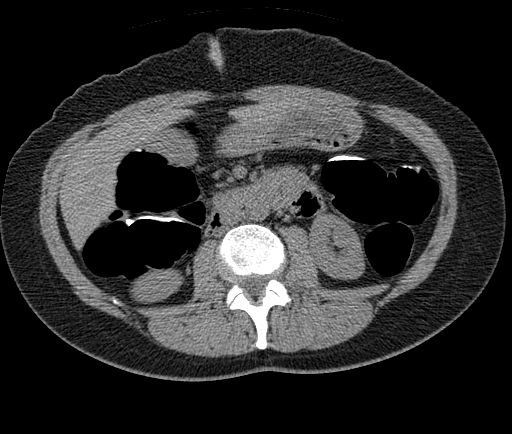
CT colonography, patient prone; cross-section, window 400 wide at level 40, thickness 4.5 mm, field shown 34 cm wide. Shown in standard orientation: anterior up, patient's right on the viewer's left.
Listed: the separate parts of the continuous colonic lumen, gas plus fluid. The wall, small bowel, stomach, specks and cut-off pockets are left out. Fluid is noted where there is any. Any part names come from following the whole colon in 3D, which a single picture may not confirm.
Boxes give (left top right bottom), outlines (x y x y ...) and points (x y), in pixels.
Level: about 6 cm above the top of the iliac crests. The open lumen of the colon shows in 5 places.
Hepatic flexure running into the ascending colon, on the patient's right, at (84 216 197 275): 2.8 cm wide, a little fluid, tagged (440 HU), up to 5 mm deep, fluid at (161 217 179 224). Transverse colon running into the hepatic flexure, on the patient's right, at (118 153 197 210): 2.6 cm wide. Hepatic flexure, on the patient's right, at (182 202 203 223): 1.1 cm wide. Transverse colon, on the patient's left, at (323 156 436 222): 3.5 cm wide, a little fluid, contrast-tagged, about 760 HU, up to 4 mm deep, fluid at (330 156 365 161). Descending colon near the splenic flexure, on the patient's left, at (369 225 411 274): 2.6 cm wide.
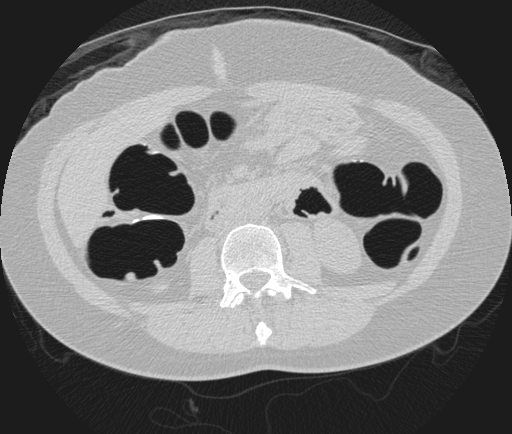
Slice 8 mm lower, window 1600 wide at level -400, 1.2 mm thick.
The open lumen of the colon shows in 7 places.
Hepatic flexure running into the ascending colon, on the patient's right, at (88 215 183 279): 3.3 cm wide, under 5% fluid, contrast-tagged, about 610 HU, fluid at (132 215 162 224). Transverse colon running into the hepatic flexure, on the patient's right, at (109 145 193 214): 3.4 cm wide. Transverse colon, on the patient's right, at (162 125 178 148): 0.9 cm wide. Transverse colon, on the patient's right, at (176 112 207 147): 1.7 cm wide. Transverse colon, near the midline, at (211 112 233 139): 1.4 cm wide. Transverse colon, on the patient's left, at (334 163 441 217): 2.9 cm wide. Descending colon near the splenic flexure, on the patient's left, at (364 219 420 267): 2.6 cm wide.
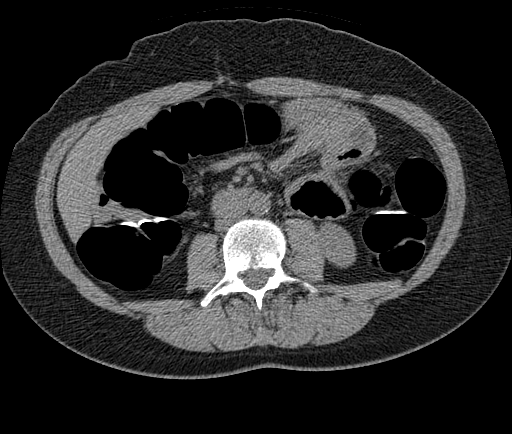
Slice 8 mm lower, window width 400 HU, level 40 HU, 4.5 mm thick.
The open lumen of the colon shows in 7 places.
Ascending colon near the hepatic flexure, on the patient's right, at outline (160 218 177 227 178 237 170 249 162 252 157 270 151 270 146 263 139 266 148 278 144 285 118 286 94 274 81 258 78 244 89 230 109 230 126 221 136 224 127 226 135 239 144 242 144 238 157 247 140 221): 3.5 cm wide, under 5% fluid, tagged (690 HU), up to 4 mm deep, fluid at (120 221 136 226). Transverse colon near the hepatic flexure, on the patient's right, at outline (213 100 229 102 238 109 243 132 241 144 195 154 186 148 183 161 173 159 156 142 155 146 146 147 179 171 179 183 186 191 183 204 169 213 153 213 107 192 106 165 118 145 137 131 153 140 149 126 165 112 174 121 173 108 179 105 197 104 205 116 207 105): 3.6 cm wide. Transverse colon, near the midline, at (246 106 277 141): 2.0 cm wide. Transverse colon, on the patient's left, at (355 175 378 201): 1.3 cm wide. Descending colon near the splenic flexure, on the patient's left, at (364 215 424 250): 2.2 cm wide, gas, with bright residue at its wall. Descending colon, on the patient's left, at outline (409 243 414 243 422 246 422 251 419 258 412 265 406 268 399 267 396 269 390 269 383 264 382 260 386 256 390 255 393 252 396 252): 1.4 cm wide. Transverse colon, on the patient's left, at (396 160 443 215): 3.0 cm wide.